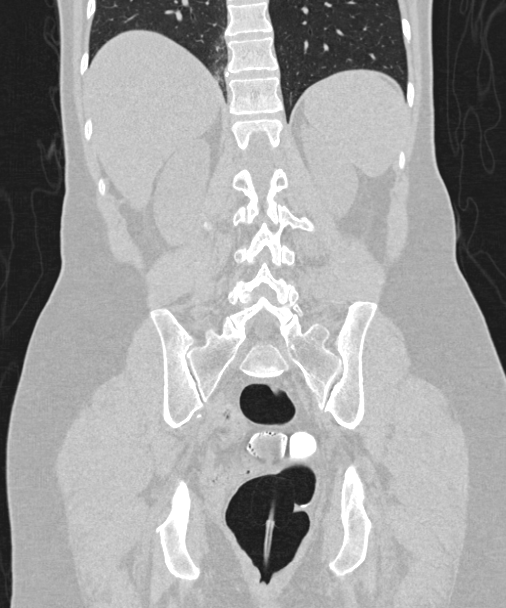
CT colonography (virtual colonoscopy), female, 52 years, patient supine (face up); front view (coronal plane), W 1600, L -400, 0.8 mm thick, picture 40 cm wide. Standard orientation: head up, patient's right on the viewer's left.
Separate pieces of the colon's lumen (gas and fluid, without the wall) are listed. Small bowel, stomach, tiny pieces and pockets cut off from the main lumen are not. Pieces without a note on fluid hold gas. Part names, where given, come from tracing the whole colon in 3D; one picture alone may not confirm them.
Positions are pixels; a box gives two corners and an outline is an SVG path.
Colon lumen: 2 pieces.
Rectum near the sigmoid colon, near the midline, at outline M295 467L307 468L314 476L308 502H294L292 508L293 513L306 514L308 528L290 561L273 571L266 582L260 580L259 568L227 524L226 512L232 497L246 482Z (less an island that is not lumen, at outline M273 500L275 503L274 519L276 525L273 530L270 557L266 567L263 564L262 560V548L265 528L264 523L267 518L271 502Z): 3.1 cm wide. Sigmoid colon, near the midline, at x1=240 y1=385 x2=294 y2=423: 2.7 cm wide.